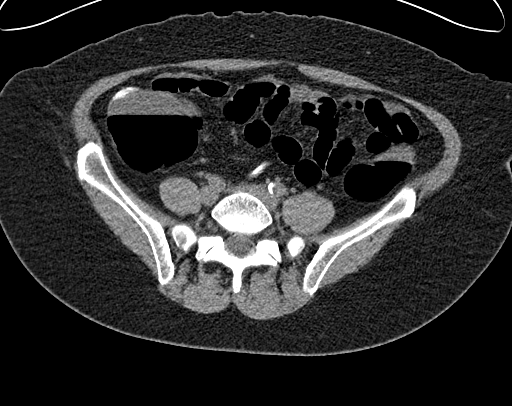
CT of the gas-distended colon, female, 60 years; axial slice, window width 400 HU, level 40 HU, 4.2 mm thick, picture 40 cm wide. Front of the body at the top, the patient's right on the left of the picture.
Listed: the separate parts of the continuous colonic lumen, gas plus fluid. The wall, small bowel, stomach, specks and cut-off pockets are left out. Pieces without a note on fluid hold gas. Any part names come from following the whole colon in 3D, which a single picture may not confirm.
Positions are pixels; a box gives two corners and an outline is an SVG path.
The fluid lies against the anterior wall of the bowel, so the patient is prone.
Height: about 3 cm below the top of the iliac crests. 2 separate pieces of colon lumen.
1. Ascending colon, on the patient's right: x1=107 y1=87 x2=196 y2=169; 5.4 cm wide; about 35% fluid, untagged (50 HU), up to 24 mm deep, fluid at x1=107 y1=87 x2=193 y2=117.
2. Junction of the sigmoid and descending colon, on the patient's left: outline M397 152L408 166L386 191L371 198L357 197L346 190V178L355 167L369 166L376 169L383 162L381 159L388 154Z; 2.5 cm wide; 10% of it is fluid, not tagged, about 40 HU, up to 9 mm deep, fluid at x1=381 y1=152 x2=403 y2=162.